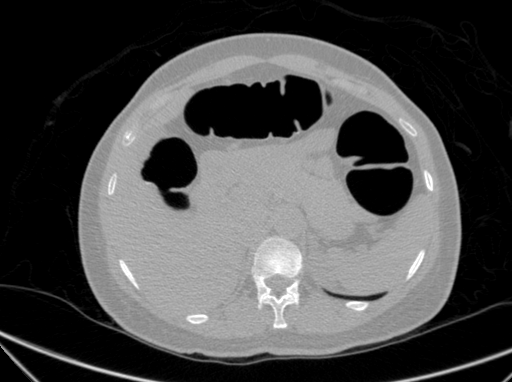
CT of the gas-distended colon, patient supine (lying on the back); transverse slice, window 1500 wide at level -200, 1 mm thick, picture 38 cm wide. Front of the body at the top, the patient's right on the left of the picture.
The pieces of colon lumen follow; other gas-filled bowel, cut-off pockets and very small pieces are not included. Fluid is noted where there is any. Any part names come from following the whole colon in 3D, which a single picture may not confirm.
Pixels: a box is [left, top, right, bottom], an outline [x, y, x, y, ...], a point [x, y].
Height: about 16 cm above the iliac crests. The open lumen of the colon shows in 4 places.
Hepatic flexure, on the patient's right, at outline [171, 138, 180, 139, 188, 146, 196, 167, 195, 174, 188, 183, 167, 189, 170, 193, 183, 195, 186, 204, 182, 207, 171, 205, 157, 184, 145, 179, 142, 174, 154, 147, 161, 141]: 3.3 cm wide. Transverse colon, across the midline, at [185, 76, 321, 137]: 3.8 cm wide. Left colic (splenic) flexure, on the patient's left, at [337, 111, 407, 164]: 3.3 cm wide. Left colic (splenic) flexure, on the patient's left, at [347, 167, 411, 214]: 3.3 cm wide.
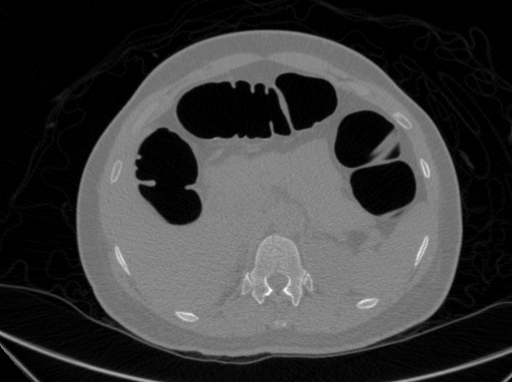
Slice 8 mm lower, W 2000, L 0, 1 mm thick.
5 separate pieces of colon lumen.
Hepatic flexure, on the patient's right, at [136, 128, 200, 223]: 3.6 cm wide. Transverse colon, on the patient's right, at [177, 81, 289, 137]: 3.9 cm wide. Transverse colon, near the midline, at [276, 73, 336, 129]: 3.2 cm wide. Left colic (splenic) flexure, on the patient's left, at [335, 111, 392, 166]: 3.1 cm wide. Descending colon near the left colic (splenic) flexure, on the patient's left, at [351, 161, 414, 214]: 3.4 cm wide.
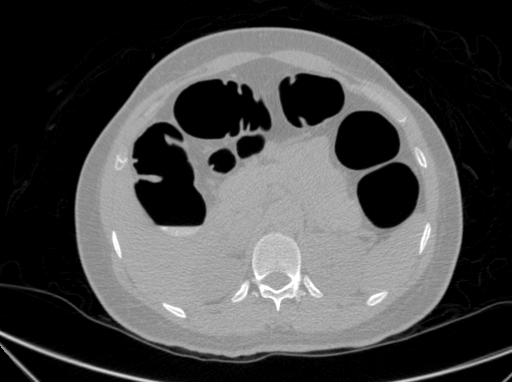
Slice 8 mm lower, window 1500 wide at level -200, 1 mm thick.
Colon lumen: 5 pieces.
Hepatic flexure, on the patient's right, at outline [159, 123, 169, 124, 180, 134, 181, 139, 167, 133, 163, 138, 167, 145, 183, 151, 192, 171, 192, 186, 204, 204, 199, 229, 188, 235, 173, 235, 160, 229, 136, 192, 135, 185, 140, 180, 159, 183, 163, 179, 158, 174, 139, 173, 134, 165, 139, 160, 133, 156, 137, 140]: 3.9 cm wide, fluid fills about 5%, near 150 HU, up to 9 mm deep, fluid at [158, 224, 200, 235]. Transverse colon, on the patient's right, at [174, 80, 270, 137]: 4.2 cm wide. Transverse colon, on the patient's left, at [280, 74, 343, 126]: 3.2 cm wide. Left colic (splenic) flexure running into the transverse colon, on the patient's left, at [335, 111, 398, 169]: 4.0 cm wide. Descending colon near the left colic (splenic) flexure, on the patient's left, at [358, 163, 417, 227]: 4.2 cm wide.